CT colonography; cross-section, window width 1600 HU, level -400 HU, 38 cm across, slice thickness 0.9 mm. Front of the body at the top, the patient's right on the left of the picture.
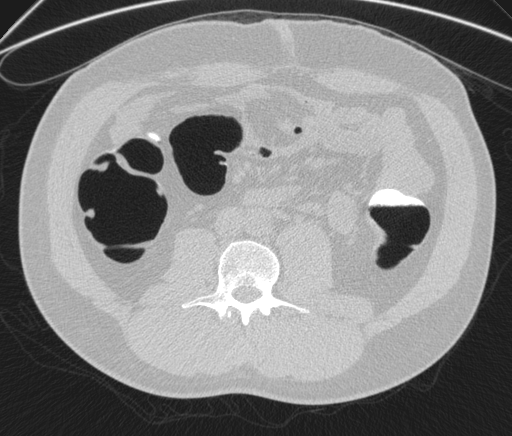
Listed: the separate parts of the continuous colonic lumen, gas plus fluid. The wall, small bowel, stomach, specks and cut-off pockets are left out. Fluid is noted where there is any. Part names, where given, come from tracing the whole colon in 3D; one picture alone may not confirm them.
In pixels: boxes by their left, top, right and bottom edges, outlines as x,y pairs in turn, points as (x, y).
The fluid lies against the front wall of the bowel, so the patient is prone.
Level: about 4 cm above the top of the iliac crests. Colon lumen: 5 pieces.
1. Ascending colon, on the patient's right: (l=79, t=154, r=166, b=245); 4.9 cm wide.
2. Ascending colon, on the patient's right: (l=105, t=248, r=142, b=262); 1.0 cm wide.
3. Ascending colon near the cecum, on the patient's right: outline (151,132,157,134,159,137,153,146,159,150,162,157,160,169,153,173,132,167,126,157,119,151,129,141); 2.4 cm wide; about 15% fluid, tagged bright, near 260 HU, up to 10 mm deep, fluid at (l=138, t=132, r=159, b=145).
4. Transverse colon, on the patient's right: (l=170, t=116, r=241, b=194); 3.2 cm wide.
5. Descending colon, on the patient's left: (l=371, t=189, r=428, b=267); 3.4 cm wide; fluid fills about 25%, contrast-tagged, about 810 HU, up to 14 mm deep, fluid at (l=371, t=189, r=423, b=207).